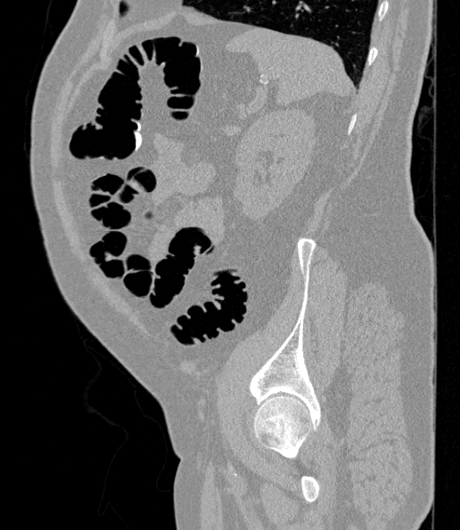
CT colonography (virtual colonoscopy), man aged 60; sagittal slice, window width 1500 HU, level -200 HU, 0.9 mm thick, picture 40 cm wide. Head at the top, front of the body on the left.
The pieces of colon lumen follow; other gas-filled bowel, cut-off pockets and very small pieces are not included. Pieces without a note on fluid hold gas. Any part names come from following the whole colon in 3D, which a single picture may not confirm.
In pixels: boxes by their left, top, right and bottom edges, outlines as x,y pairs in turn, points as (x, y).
Position: supine, as the fluid layers on the posterior side.
The plane lies 9 cm left of the midline. 6 separate pieces of colon lumen.
Transverse colon near the left colic (splenic) flexure at outline (125,55,135,66,138,76,136,83,141,97,134,101,141,105,140,115,138,119,129,119,140,123,140,145,124,157,78,157,70,149,73,134,81,126,82,130,86,129,90,123,96,130,103,128,96,120,101,115,97,110,104,109,99,96,114,73,124,74,118,64,120,60,128,62): 3.3 cm wide, a little fluid, tagged (750 HU), up to 8 mm deep, fluid at (l=133, t=129, r=141, b=148). Left colic (splenic) flexure at (l=129, t=46, r=143, b=64): 0.7 cm wide. Descending colon running into the left colic (splenic) flexure at outline (171,37,179,39,177,44,179,47,183,43,190,43,195,47,193,56,199,61,197,77,199,85,192,94,171,92,179,87,175,85,170,87,166,84,164,72,166,61,156,62,156,48,153,43,149,59,142,44,148,40): 2.9 cm wide. Descending colon near the left colic (splenic) flexure at (l=168, t=96, r=192, b=108): 1.0 cm wide. Sigmoid colon near the descending colon at outline (225,271,238,278,234,284,244,283,241,291,246,299,241,320,231,318,231,330,218,326,217,334,210,338,204,332,203,341,191,336,192,343,180,342,172,327,183,329,178,318,190,319,189,308,198,306,205,313,207,302,217,310,222,308,216,299,222,301,225,297,212,291,221,284,211,283): 1.9 cm wide. Descending colon at (l=173, t=112, r=186, b=118): 0.6 cm wide.